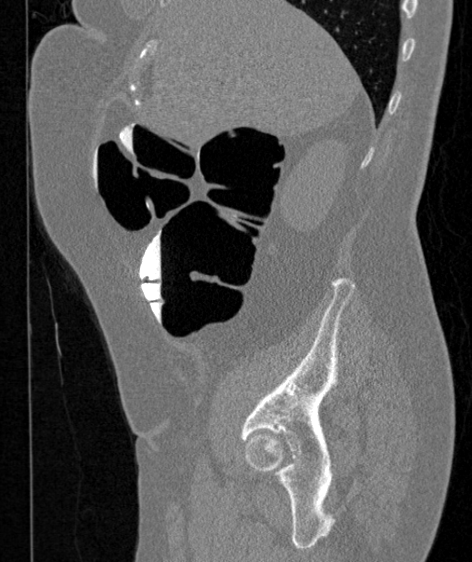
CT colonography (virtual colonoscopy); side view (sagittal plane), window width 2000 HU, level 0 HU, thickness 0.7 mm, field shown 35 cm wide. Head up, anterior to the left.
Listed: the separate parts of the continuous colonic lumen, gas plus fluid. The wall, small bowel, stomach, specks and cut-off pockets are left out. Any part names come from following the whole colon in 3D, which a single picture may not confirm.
Pixels: a box is [left, top, right, bottom], an outline [x, y, x, y, ...], a point [x, y].
Position: prone (face down), as the fluid layers on the front side.
The plane lies 8 cm right of the midline. 4 separate pieces of colon lumen.
1. Colonic loop: outline [109, 141, 113, 141, 130, 162, 133, 177, 139, 177, 140, 168, 153, 178, 182, 183, 188, 190, 187, 200, 158, 217, 152, 198, 147, 194, 144, 204, 150, 216, 148, 222, 132, 230, 122, 226, 94, 185, 94, 150]; 3.0 cm wide; 5% of it is fluid, tagged bright, near 510 HU, up to 4 mm deep, fluid at [93, 147, 98, 188].
2. Colonic loop: outline [130, 124, 146, 129, 192, 157, 194, 169, 191, 176, 180, 177, 174, 173, 143, 165, 138, 161, 137, 154, 131, 153, 119, 137, 121, 131]; 2.3 cm wide; 15% of it is fluid, tagged bright, near 790 HU, up to 13 mm deep, fluid at [119, 124, 135, 153].
3. Colonic loop: [139, 201, 257, 336]; 4.7 cm wide; about 15% fluid, tagged bright, near 1370 HU, up to 20 mm deep, fluid at [139, 230, 165, 323].
4. Colonic loop: [200, 127, 284, 216]; 4.1 cm wide; gas only.